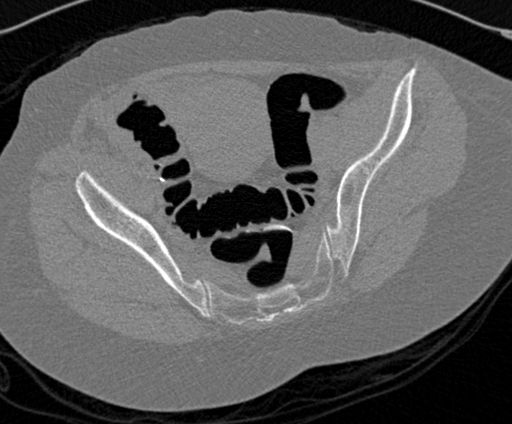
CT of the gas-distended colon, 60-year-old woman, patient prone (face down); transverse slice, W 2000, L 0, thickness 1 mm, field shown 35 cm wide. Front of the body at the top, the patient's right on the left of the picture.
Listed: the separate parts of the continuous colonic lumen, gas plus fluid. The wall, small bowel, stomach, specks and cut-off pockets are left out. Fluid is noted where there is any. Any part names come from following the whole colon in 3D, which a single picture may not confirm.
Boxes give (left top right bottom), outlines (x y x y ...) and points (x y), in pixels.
The slice lies about 8 cm below the top of the iliac crests. Colon lumen: 8 pieces.
1. Colonic loop, on the patient's right: outline (138 101 143 101 142 105 146 107 155 106 162 112 164 117 157 124 160 127 168 126 172 129 178 143 175 151 154 158 142 147 142 141 135 139 132 129 118 124 118 117); 2.0 cm wide.
2. Colonic loop, on the patient's right: (162 159 188 177); 0.9 cm wide.
3. Colonic loop, on the patient's right: outline (187 181 190 184 188 195 176 205 168 214 166 212 167 207 173 207 174 205 171 201 167 201 165 198 165 190); 1.1 cm wide.
4. Colonic loop, near the midline: outline (239 185 252 187 263 194 269 189 277 189 286 207 285 217 270 216 267 221 259 222 249 220 245 225 237 221 235 227 229 230 217 228 207 236 201 235 197 229 192 238 176 223 177 213 190 201 196 202 195 207 199 211 208 198 226 191 231 193); 2.4 cm wide.
5. Colonic loop, near the midline: outline (272 231 289 232 291 244 281 277 270 284 257 285 248 277 251 268 262 262 273 261 266 241 260 244 253 256 244 261 224 260 216 257 211 250 213 242 218 239 226 241 240 234 266 234); 1.7 cm wide; gas-filled; some tagged residue lies along the wall.
6. Colonic loop, on the patient's left: outline (290 74 329 80 341 88 343 95 330 107 313 108 309 95 305 91 301 94 296 110 309 114 304 132 310 162 281 166 275 154 267 97 271 85); 2.3 cm wide.
7. Colonic loop, on the patient's left: (286 172 316 183); 0.8 cm wide.
8. Colonic loop, on the patient's left: (287 190 303 212); 0.8 cm wide.